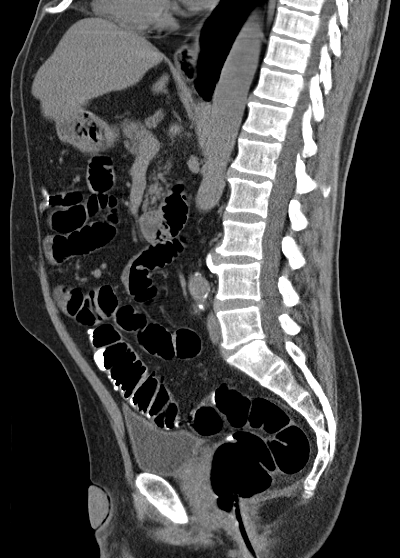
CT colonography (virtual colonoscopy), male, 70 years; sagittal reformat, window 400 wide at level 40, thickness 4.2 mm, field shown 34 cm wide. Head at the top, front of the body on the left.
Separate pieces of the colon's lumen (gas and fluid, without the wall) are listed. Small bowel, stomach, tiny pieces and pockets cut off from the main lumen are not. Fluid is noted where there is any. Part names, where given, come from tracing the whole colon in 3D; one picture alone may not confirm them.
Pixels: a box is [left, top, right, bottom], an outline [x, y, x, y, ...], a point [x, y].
Position: prone, as the fluid layers on the anterior side.
The plane lies in the midline. The open lumen of the colon shows in 12 places.
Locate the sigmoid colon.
Outline [107, 325, 117, 334, 117, 337, 109, 342, 100, 345, 95, 345, 94, 342, 91, 341, 91, 337, 95, 337, 88, 331, 91, 329, 98, 329], 1.4 cm wide, almost all gas; outline [119, 344, 123, 344, 124, 346, 119, 356, 108, 368, 100, 368, 95, 359, 95, 354, 97, 351, 100, 349, 105, 349, 106, 351, 108, 351], 1.5 cm wide, fluid fills about 35%, tagged bright, near 1210 HU, up to 9 mm deep, fluid at [95, 349, 105, 368]; outline [132, 353, 134, 357, 130, 360, 130, 363, 133, 365, 138, 361, 139, 365, 136, 368, 144, 369, 137, 376, 134, 385, 126, 396, 125, 395, 128, 389, 122, 388, 123, 384, 112, 376, 112, 371, 124, 358, 128, 357], 1.8 cm wide; outline [150, 377, 153, 380, 155, 380, 155, 384, 151, 390, 145, 409, 140, 408, 140, 404, 137, 401, 135, 403, 134, 402, 136, 401, 134, 398, 135, 394], 1.2 cm wide, gas-filled; some tagged residue lies along the wall; [150, 389, 166, 413], 0.6 cm wide; [167, 405, 175, 427], 0.6 cm wide; [196, 410, 220, 433], 1.8 cm wide; outline [221, 388, 225, 388, 227, 391, 234, 391, 241, 398, 247, 400, 248, 405, 246, 414, 241, 425, 233, 425, 228, 417, 228, 414, 218, 406, 216, 401, 216, 392], 1.9 cm wide; sigmoid colon near the rectum, outline [258, 399, 263, 400, 278, 409, 287, 418, 287, 422, 273, 431, 270, 431, 266, 428, 265, 420, 261, 421, 257, 426, 254, 426, 250, 418, 254, 403], 1.6 cm wide.
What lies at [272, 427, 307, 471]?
Rectosigmoid region, 2.0 cm wide.
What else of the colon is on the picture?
Transverse colon, [63, 194, 79, 204], 0.8 cm wide.
Rectum, outline [236, 433, 246, 433, 260, 440, 273, 467, 267, 467, 256, 457, 256, 464, 269, 478, 267, 486, 244, 496, 235, 481, 230, 491, 231, 504, 224, 508, 219, 501, 222, 497, 214, 487, 213, 465, 219, 448, 227, 444, 241, 444, 234, 436], 3.2 cm wide, gas-filled; some tagged residue lies along the wall.